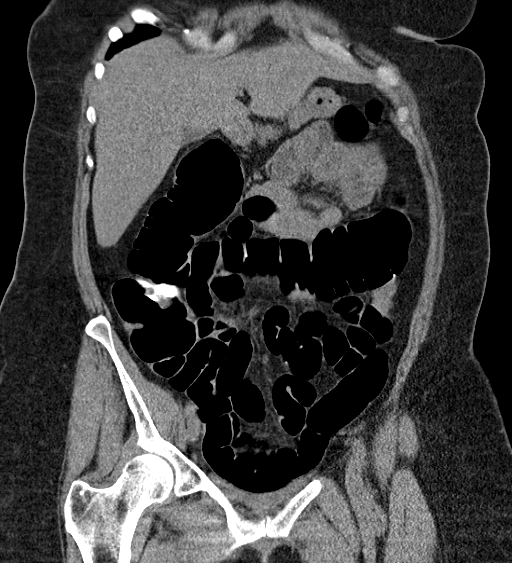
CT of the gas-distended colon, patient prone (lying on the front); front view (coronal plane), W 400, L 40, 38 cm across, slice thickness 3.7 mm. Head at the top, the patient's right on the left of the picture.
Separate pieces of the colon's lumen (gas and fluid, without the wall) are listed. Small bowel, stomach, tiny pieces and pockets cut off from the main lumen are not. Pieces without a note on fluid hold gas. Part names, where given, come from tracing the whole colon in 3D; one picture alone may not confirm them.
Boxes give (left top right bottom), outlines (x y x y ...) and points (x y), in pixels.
11 separate pieces of colon lumen.
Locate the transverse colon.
Transverse colon running into the right colic (hepatic) flexure, on the patient's right, outline (213 141 236 156 242 180 238 199 210 229 185 235 192 243 185 259 172 272 175 275 188 265 184 278 172 282 156 280 134 271 129 258 133 251 141 250 135 243 142 230 149 229 145 224 147 218 154 219 150 214 152 206 163 198 170 204 175 201 169 192 176 187 182 189 177 181 190 177 188 170 177 174 181 163 190 153), 4.0 cm wide; on the patient's right, (192 243 217 276), 1.6 cm wide; near the midline, (223 241 242 269), 1.4 cm wide; near the midline, (246 239 277 270), 1.8 cm wide; on the patient's left, outline (386 210 395 211 406 220 409 236 401 268 395 272 388 266 391 276 380 285 368 287 361 275 364 287 357 290 344 277 346 291 338 293 331 284 333 296 322 298 284 272 282 241 304 244 311 265 314 243 321 232 328 231 333 236 342 228 348 235 349 224), 3.9 cm wide; on the patient's left, (338 109 364 138), 1.8 cm wide.
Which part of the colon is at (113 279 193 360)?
Cecum, 3.2 cm wide.
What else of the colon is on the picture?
Cecum, on the patient's right, outline (177 357 183 357 183 360 179 367 171 374 164 375 155 369 155 366 159 363 169 361), 1.1 cm wide.
Cecum, on the patient's right, (157 285 172 295), 0.6 cm wide, fluid-filled, almost no gas, tagged (980 HU).
Sigmoid colon, on the patient's left, outline (305 316 321 319 321 326 318 332 309 333 307 335 319 345 320 356 317 366 312 371 308 374 301 374 295 369 290 357 294 352 300 353 303 350 304 344 299 338 298 331 302 325 301 319), 1.6 cm wide.
Sigmoid colon, on the patient's left, outline (377 353 382 355 386 369 379 391 350 420 330 433 309 424 309 414 314 407 365 360), 2.5 cm wide.